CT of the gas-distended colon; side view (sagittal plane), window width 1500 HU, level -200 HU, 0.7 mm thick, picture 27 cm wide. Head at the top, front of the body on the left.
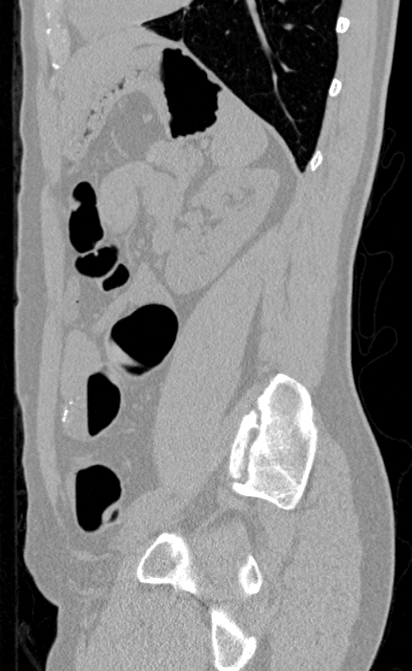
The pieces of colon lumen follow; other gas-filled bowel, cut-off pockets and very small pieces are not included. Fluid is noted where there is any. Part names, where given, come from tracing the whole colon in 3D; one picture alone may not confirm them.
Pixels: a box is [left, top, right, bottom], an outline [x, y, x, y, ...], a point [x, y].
The fluid lies against the front wall of the bowel, so the patient is prone.
The plane lies 5 cm left of the midline. Colon lumen: 4 pieces.
1. Sigmoid colon: [62, 373, 119, 437]; 3.4 cm wide; fluid fills about 45%, untagged (50 HU), up to 19 mm deep, fluid at [62, 379, 89, 437].
2. Sigmoid colon: [67, 465, 120, 530]; 3.0 cm wide; about 15% fluid, untagged (30 HU), up to 7 mm deep, fluid at [67, 472, 77, 509].
3. Transverse colon: [70, 182, 102, 252]; 2.0 cm wide.
4. Sigmoid colon: outline [146, 305, 169, 308, 176, 318, 177, 328, 172, 345, 160, 362, 138, 374, 128, 370, 129, 367, 144, 366, 124, 351, 111, 335, 113, 326, 119, 320]; 3.5 cm wide.